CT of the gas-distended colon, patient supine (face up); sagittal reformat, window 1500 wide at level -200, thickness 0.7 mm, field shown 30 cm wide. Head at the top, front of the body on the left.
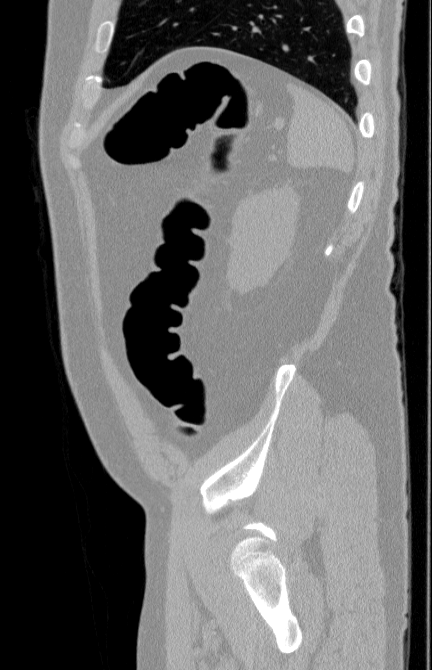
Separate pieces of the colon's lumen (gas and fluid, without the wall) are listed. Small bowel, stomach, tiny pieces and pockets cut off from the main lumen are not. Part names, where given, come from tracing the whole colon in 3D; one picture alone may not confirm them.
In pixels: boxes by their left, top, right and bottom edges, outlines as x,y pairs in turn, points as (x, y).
The plane lies 10 cm left of the midline. The open lumen of the colon shows in 3 places.
1. Splenic flexure running into the transverse colon: outline (200,63,225,68,239,83,246,103,242,127,217,124,231,98,226,94,209,118,184,130,186,138,181,146,169,147,159,160,124,163,113,159,104,144,114,125,148,92,156,93,158,84,168,74,175,73,183,81,185,71); 3.9 cm wide; filled with gas.
2. Descending colon near the sigmoid colon: outline (184,201,200,206,208,222,204,228,190,228,202,239,203,253,199,259,187,261,197,270,198,277,187,293,185,306,169,304,180,313,181,321,167,328,178,336,179,345,166,358,171,361,184,357,190,362,191,377,201,382,204,411,199,423,184,421,175,413,184,406,181,402,162,404,139,380,127,355,123,331,124,319,132,307,132,292,150,273,162,269,155,255,165,243,163,221); 3.1 cm wide; gas-filled, no fluid.
3. Descending colon: (l=214, t=144, r=226, b=166); 0.6 cm wide; gas only.